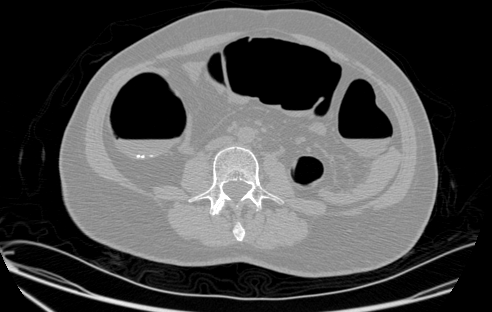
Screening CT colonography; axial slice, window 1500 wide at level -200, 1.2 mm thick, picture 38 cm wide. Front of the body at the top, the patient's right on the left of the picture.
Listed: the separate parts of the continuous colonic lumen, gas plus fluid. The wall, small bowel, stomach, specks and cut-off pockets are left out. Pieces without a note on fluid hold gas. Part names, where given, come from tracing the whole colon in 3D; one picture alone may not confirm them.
Positions are pixels; a box gives two corners and an outline is an SVG path.
The fluid lies against the posterior wall of the bowel, so the patient is supine.
Level: about 5 cm above the top of the iliac crests. The open lumen of the colon shows in 5 places.
1. Ascending colon, on the patient's right: x1=110 y1=73 x2=185 y2=160; 5.5 cm wide; fluid fills about 20%, untagged (30 HU), up to 19 mm deep, fluid at x1=113 y1=137 x2=178 y2=160.
2. Transverse colon running into the hepatic flexure, near the midline: x1=208 y1=53 x2=222 y2=82; 1.0 cm wide.
3. Transverse colon, on the patient's left: x1=224 y1=37 x2=340 y2=114; 5.0 cm wide.
4. Descending colon, on the patient's left: x1=293 y1=157 x2=322 y2=183; 1.9 cm wide.
5. Transverse colon, on the patient's left: x1=339 y1=79 x2=393 y2=151; 3.7 cm wide; about 25% fluid, not tagged, about 20 HU, up to 13 mm deep, fluid at x1=341 y1=135 x2=393 y2=151.
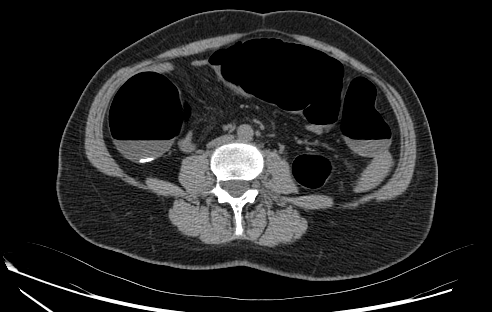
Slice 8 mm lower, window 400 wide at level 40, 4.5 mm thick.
The open lumen of the colon shows in 5 places.
1. Ascending colon, on the patient's right: x1=110 y1=73 x2=177 y2=164; 5.1 cm wide; about 25% fluid, untagged (30 HU), up to 23 mm deep, fluid at x1=112 y1=136 x2=173 y2=164.
2. Transverse colon running into the hepatic flexure, near the midline: x1=223 y1=45 x2=238 y2=80; 1.1 cm wide.
3. Transverse colon, on the patient's left: x1=242 y1=39 x2=342 y2=123; 4.8 cm wide.
4. Descending colon, on the patient's left: x1=293 y1=156 x2=326 y2=187; 2.4 cm wide.
5. Transverse colon, on the patient's left: x1=344 y1=78 x2=391 y2=151; 2.9 cm wide; fluid fills about 25%, not tagged, about 30 HU, up to 13 mm deep, fluid at x1=347 y1=135 x2=391 y2=151.
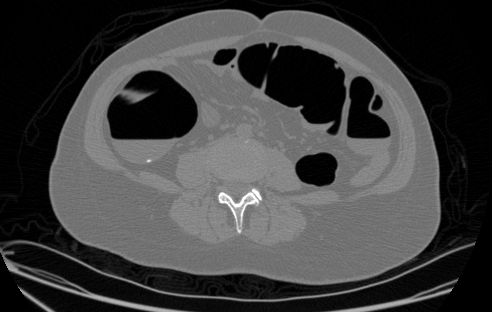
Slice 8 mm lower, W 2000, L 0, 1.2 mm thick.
Colon lumen: 5 pieces.
1. Ascending colon, on the patient's right: x1=108 y1=71 x2=196 y2=164; 4.7 cm wide; 25% of it is fluid, untagged (30 HU), up to 22 mm deep, fluid at x1=111 y1=137 x2=178 y2=164.
2. Transverse colon, on the patient's left: outline M270 43L276 44L271 61L280 47L299 46L331 58L334 68L341 69L345 91L335 133L328 131L334 120L310 122L301 112L302 104L289 106L265 93L266 73L259 87L242 75L238 64L241 53L259 44L268 48Z; 4.4 cm wide.
3. Descending colon, on the patient's left: x1=296 y1=153 x2=336 y2=185; 2.4 cm wide.
4. Transverse colon, on the patient's left: x1=347 y1=77 x2=391 y2=151; 3.0 cm wide; 30% of it is fluid, untagged (30 HU), up to 13 mm deep, fluid at x1=347 y1=135 x2=391 y2=151.
5. Transverse colon, on the patient's left: x1=372 y1=95 x2=381 y2=109; 0.6 cm wide.